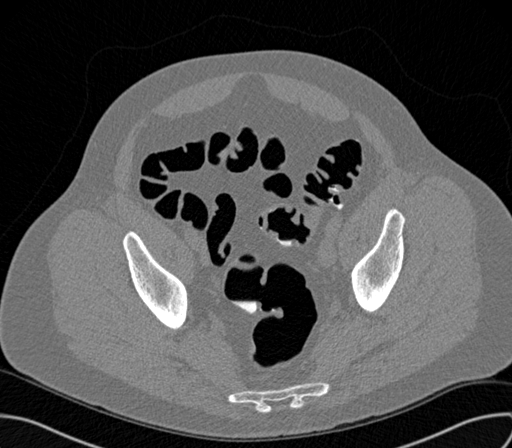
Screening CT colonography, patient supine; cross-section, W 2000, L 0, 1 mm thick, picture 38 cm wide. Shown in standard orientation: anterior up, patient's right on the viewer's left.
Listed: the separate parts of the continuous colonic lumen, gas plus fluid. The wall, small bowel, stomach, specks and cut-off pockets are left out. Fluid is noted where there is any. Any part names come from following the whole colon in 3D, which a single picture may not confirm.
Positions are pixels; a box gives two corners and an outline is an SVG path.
Height: about 11 cm below the iliac crests. The open lumen of the colon shows in 3 places.
1. Sigmoid colon near the rectum, near the midline: outline M275 265H286L302 275L316 318L297 353L263 365L254 357L257 349L254 330L264 319H281L284 310L281 306L264 310L256 299L255 310L249 312L232 302L225 286L231 269L248 272L258 267L262 269L259 283L264 286L268 271Z; 3.1 cm wide; 5% of it is fluid, tagged bright, near 890 HU, up to 11 mm deep, fluid at x1=232 y1=299 x2=255 y2=312.
2. Sigmoid colon, on the patient's left: outline M283 208L284 211L289 214L294 209V213L289 220L296 226L300 224V216H302L301 222L303 226L308 229V234L305 236L304 241L300 242L298 239L297 243L283 245L277 240L279 238V233L276 230L269 228L268 215L277 209Z; 1.6 cm wide; about 15% fluid, tagged bright, near 470 HU, up to 6 mm deep, fluid at x1=277 y1=238 x2=297 y2=245.
3. Sigmoid colon, on the patient's left: outline M348 140L358 143L360 148V163H357L354 167L357 174L355 175L350 170L345 174L351 180L350 186L345 188L339 183L328 185L326 191L331 196L326 200L305 189L304 186L309 184L306 178L309 174H312L319 184L323 180L318 173L325 180L330 178L329 174L318 166L319 160L322 157L333 164L335 156L326 151L340 146Z; 1.9 cm wide.